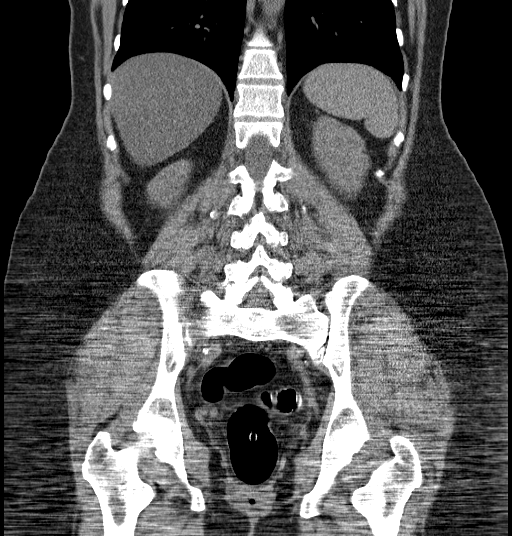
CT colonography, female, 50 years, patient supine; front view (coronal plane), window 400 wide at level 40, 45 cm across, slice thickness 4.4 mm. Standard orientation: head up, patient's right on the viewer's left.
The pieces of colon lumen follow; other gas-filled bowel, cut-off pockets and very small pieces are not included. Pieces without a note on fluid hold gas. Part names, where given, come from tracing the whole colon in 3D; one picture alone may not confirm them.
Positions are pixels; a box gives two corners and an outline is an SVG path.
Colon lumen: 4 pieces.
1. Sigmoid colon, on the patient's right: x1=202 y1=369 x2=225 y2=399; 1.6 cm wide.
2. Sigmoid colon, near the midline: x1=227 y1=355 x2=273 y2=389; 2.6 cm wide.
3. Rectum, near the midline: x1=228 y1=407 x2=276 y2=482; 3.7 cm wide.
4. Sigmoid colon, on the patient's left: x1=279 y1=390 x2=294 y2=408; 1.2 cm wide.